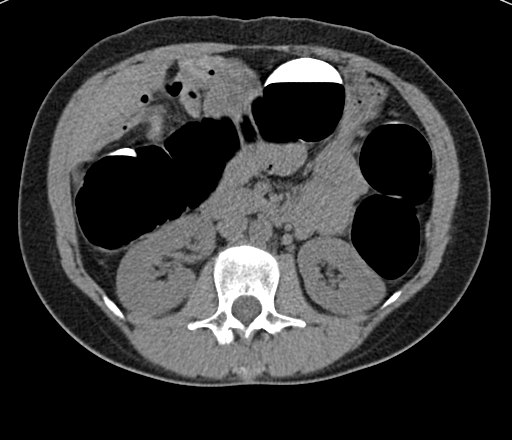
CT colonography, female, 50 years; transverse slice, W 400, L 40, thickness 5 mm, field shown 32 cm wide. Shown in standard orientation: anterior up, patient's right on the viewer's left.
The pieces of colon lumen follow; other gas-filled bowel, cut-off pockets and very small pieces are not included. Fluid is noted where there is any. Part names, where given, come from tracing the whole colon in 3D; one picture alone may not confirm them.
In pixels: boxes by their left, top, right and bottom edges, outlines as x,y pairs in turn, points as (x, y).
Patient prone: fluid settles along the front wall.
Height: about 8 cm above the iliac crests. The open lumen of the colon shows in 5 places.
1. Transverse colon running into the hepatic flexure, on the patient's right: outline (207,121,228,128,233,141,213,182,198,200,187,202,174,216,166,210,164,220,154,219,151,229,129,240,117,236,113,246,104,246,86,235,77,197,97,163,112,152,130,149,134,160,142,164,138,151,155,147,178,167,168,142,189,126,205,129); 4.7 cm wide; a little fluid, contrast-tagged, about 660 HU, up to 6 mm deep, fluid at (l=109, t=149, r=134, b=158).
2. Transverse colon, on the patient's left: (l=255, t=59, r=342, b=140); 4.2 cm wide; fluid fills about 25%, tagged bright, near 580 HU, up to 17 mm deep, fluid at (l=266, t=59, r=341, b=86).
3. Descending colon, on the patient's left: (l=352, t=197, r=417, b=277); 3.9 cm wide.
4. Transverse colon near the splenic flexure, on the patient's left: (l=361, t=125, r=429, b=194); 3.7 cm wide.
5. Transverse colon, on the patient's left: (l=409, t=185, r=426, b=199); 0.5 cm wide.